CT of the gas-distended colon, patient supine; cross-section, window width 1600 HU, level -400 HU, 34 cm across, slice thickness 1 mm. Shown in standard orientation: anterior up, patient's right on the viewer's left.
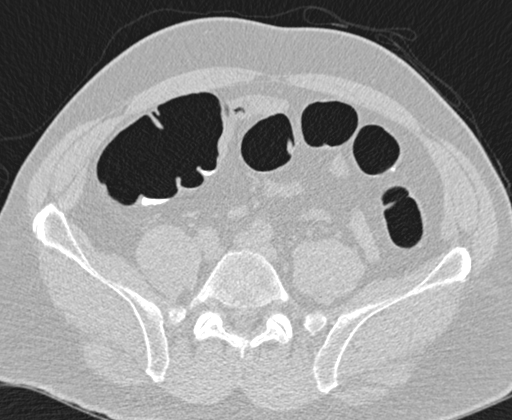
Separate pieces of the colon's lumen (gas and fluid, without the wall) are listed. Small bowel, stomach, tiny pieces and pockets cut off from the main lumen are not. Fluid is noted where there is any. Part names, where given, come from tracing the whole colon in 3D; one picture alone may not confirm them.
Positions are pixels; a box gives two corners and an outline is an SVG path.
The slice lies about 3 cm below the top of the iliac crests. Colon lumen: 5 pieces.
| Part | Side | Place | Width | Content |
| --- | --- | --- | --- | --- |
| stretch from the ascending colon to the cecum | on the patient's right | x1=97 y1=93 x2=222 y2=204 | 4.6 cm | a little fluid, tagged bright, near 990 HU, up to 7 mm deep, fluid at x1=142 y1=195 x2=168 y2=204 |
| sigmoid colon | near the midline | x1=241 y1=114 x2=293 y2=170 | 2.9 cm | gas |
| sigmoid colon | on the patient's left | x1=302 y1=102 x2=357 y2=145 | 2.8 cm | gas |
| sigmoid colon | on the patient's left | x1=354 y1=126 x2=398 y2=173 | 2.8 cm | gas |
| junction of the sigmoid and descending colon | on the patient's left | x1=383 y1=188 x2=421 y2=246 | 2.2 cm | gas |